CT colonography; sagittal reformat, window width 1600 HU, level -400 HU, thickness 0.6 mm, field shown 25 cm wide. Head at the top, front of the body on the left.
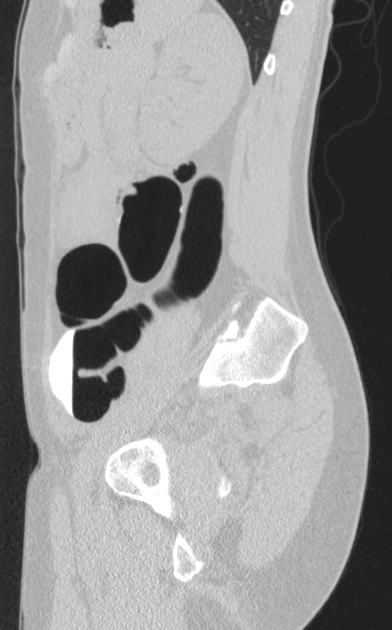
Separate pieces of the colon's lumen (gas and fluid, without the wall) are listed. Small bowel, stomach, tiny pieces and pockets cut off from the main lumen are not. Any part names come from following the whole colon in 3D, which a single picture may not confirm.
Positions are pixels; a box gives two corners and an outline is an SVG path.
Position: prone, as the fluid layers on the front side.
The plane lies 6 cm left of the midline. 4 separate pieces of colon lumen.
1. Sigmoid colon near the descending colon: outline M139 305L145 306L150 315L141 319L138 338L131 348L123 350L114 343L115 354L102 365L79 366L75 371L79 378L99 377L106 383L108 375L120 367L123 382L119 394L110 398L98 419L86 421L70 416L50 385L49 367L56 346L67 331L102 327L123 311H136Z; 2.7 cm wide; 25% of it is fluid, contrast-tagged, about 850 HU, up to 18 mm deep, fluid at x1=49 y1=330 x2=76 y2=416.
2. Transverse colon: x1=56 y1=244 x2=125 y2=325; 4.2 cm wide; no fluid.
3. Sigmoid colon: x1=119 y1=177 x2=180 y2=280; 3.5 cm wide; no fluid.
4. Descending colon: x1=173 y1=178 x2=222 y2=298; 2.5 cm wide; no fluid.